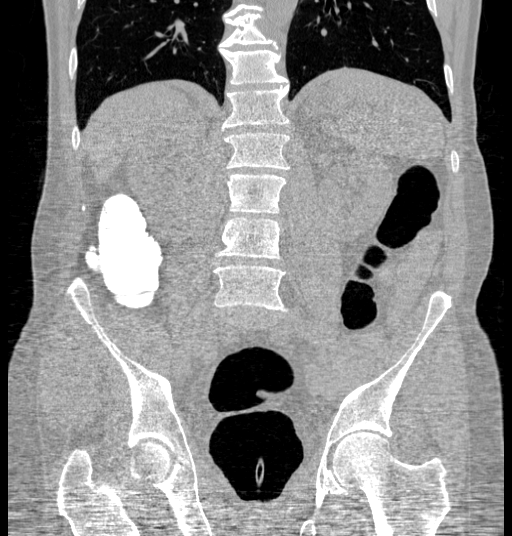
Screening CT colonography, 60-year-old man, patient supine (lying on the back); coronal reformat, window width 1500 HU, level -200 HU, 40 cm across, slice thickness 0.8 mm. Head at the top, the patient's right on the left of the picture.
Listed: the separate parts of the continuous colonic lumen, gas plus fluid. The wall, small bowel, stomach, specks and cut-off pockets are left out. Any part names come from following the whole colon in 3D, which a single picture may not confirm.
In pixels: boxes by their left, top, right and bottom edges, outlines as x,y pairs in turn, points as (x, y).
7 separate pieces of colon lumen.
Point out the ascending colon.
On the patient's right, outline (115,195,125,195,135,202,145,222,143,232,159,247,157,285,150,302,144,306,119,302,103,274,90,268,87,262,87,252,99,251,91,247,99,244,104,204), 4.7 cm wide, fluid-filled, almost no gas, tagged bright, near 900 HU.
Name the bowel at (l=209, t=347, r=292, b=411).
Rectosigmoid region, 3.5 cm wide, gas only.
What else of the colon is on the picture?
Rectum, near the midline, (l=210, t=411, r=302, b=500), 6.1 cm wide, gas-filled, no fluid.
Junction of the sigmoid and descending colon, on the patient's left, (l=341, t=281, r=375, b=328), 2.6 cm wide, gas only.
Junction of the sigmoid and descending colon, on the patient's left, (l=359, t=266, r=370, b=278), 0.7 cm wide, filled with gas.
Descending colon near the sigmoid colon, on the patient's left, (l=364, t=247, r=385, b=265), 1.2 cm wide, no fluid.
Descending colon, on the patient's left, outline (417,166,428,170,434,178,438,191,436,207,430,213,428,223,410,240,391,247,379,241,379,226,398,193,400,177), 3.1 cm wide, gas only.